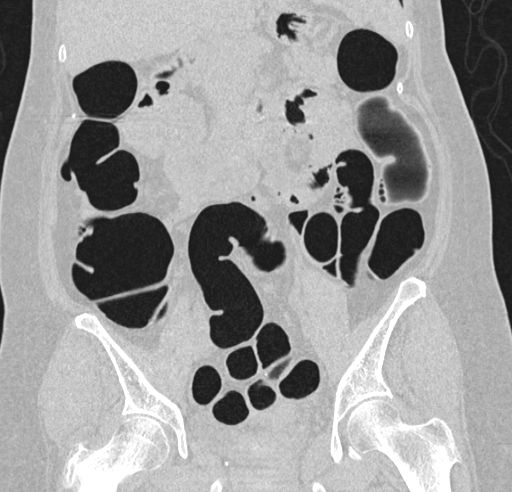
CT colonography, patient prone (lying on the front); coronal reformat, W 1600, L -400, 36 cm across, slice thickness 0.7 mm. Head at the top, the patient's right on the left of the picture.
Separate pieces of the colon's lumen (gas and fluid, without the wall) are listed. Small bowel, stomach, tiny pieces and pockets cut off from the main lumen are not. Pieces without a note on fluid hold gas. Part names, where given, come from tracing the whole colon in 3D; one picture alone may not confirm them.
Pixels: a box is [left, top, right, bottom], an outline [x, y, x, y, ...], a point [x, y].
The open lumen of the colon shows in 10 places.
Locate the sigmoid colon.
Sigmoid colon near the rectum, near the midline, outline [231, 203, 246, 206, 263, 219, 262, 228, 266, 229, 260, 239, 280, 243, 283, 258, 274, 268, 261, 269, 238, 239, 228, 236, 231, 250, 217, 259, 230, 261, 247, 279, 261, 305, 262, 318, 247, 340, 223, 347, 212, 340, 210, 319, 224, 310, 212, 309, 205, 300, 192, 270, 189, 240, 195, 221, 206, 207], 3.1 cm wide; near the midline, [257, 323, 289, 367], 2.1 cm wide; on the patient's left, [279, 360, 318, 398], 2.1 cm wide.
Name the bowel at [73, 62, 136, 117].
Hepatic flexure, 3.8 cm wide.
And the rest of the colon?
Transverse colon, on the patient's right, outline [85, 120, 110, 123, 117, 131, 117, 146, 100, 156, 96, 165, 119, 150, 131, 154, 137, 164, 138, 179, 132, 183, 135, 198, 118, 209, 94, 206, 73, 170, 69, 171, 69, 180, 62, 176, 72, 140], 3.3 cm wide.
Cecum, on the patient's right, [72, 213, 173, 299], 5.1 cm wide.
Cecum, on the patient's right, outline [164, 286, 166, 287, 164, 295, 155, 306, 146, 324, 140, 327, 119, 324, 109, 318, 99, 306, 99, 304, 119, 300, 120, 298, 152, 292], 2.2 cm wide.
Splenic flexure, on the patient's left, [337, 30, 396, 90], 4.0 cm wide.
Descending colon, on the patient's left, outline [375, 98, 387, 99, 389, 106, 398, 109, 419, 133, 430, 167, 425, 185, 399, 188, 384, 180, 388, 177, 387, 165, 399, 163, 401, 159, 396, 155, 378, 154, 365, 144, 356, 128, 359, 106], 3.3 cm wide, almost all gas.
Descending colon, on the patient's left, outline [403, 208, 409, 208, 419, 215, 423, 230, 422, 243, 419, 247, 414, 247, 412, 254, 389, 276, 381, 278, 371, 269, 369, 260, 382, 221, 387, 215], 2.9 cm wide.